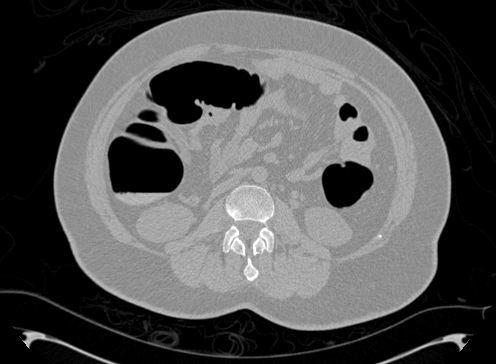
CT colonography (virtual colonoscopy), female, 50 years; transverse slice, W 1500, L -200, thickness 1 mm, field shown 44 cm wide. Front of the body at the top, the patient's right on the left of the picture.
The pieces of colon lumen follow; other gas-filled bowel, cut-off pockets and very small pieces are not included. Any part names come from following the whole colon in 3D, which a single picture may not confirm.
In pixels: boxes by their left, top, right and bottom edges, outlines as x,y pairs in turn, points as (x, y).
Position: supine, as the fluid layers on the posterior side.
The slice lies about 6 cm above the iliac crests. Colon lumen: 5 pieces.
1. Ascending colon, on the patient's right: (l=108, t=137, r=182, b=201); 4.7 cm wide; 10% of it is fluid, untagged (90 HU), up to 10 mm deep, fluid at (l=115, t=191, r=171, b=201).
2. Ascending colon, on the patient's right: outline (132,124,143,124,154,127,161,132,165,140,154,140,145,136,141,136,137,133,127,131,128,127); 1.1 cm wide; no fluid.
3. Ascending colon near the cecum, on the patient's right: (l=139, t=111, r=156, b=120); 0.8 cm wide; filled with gas.
4. Transverse colon, on the patient's right: outline (197,61,244,70,251,77,256,75,262,92,253,103,240,108,236,108,234,101,229,107,223,107,195,98,193,103,201,109,199,117,190,122,175,122,169,118,167,108,154,101,150,82,164,71); 3.6 cm wide; no fluid.
5. Descending colon, on the patient's left: (l=322, t=162, r=372, b=207); 3.3 cm wide; no fluid.